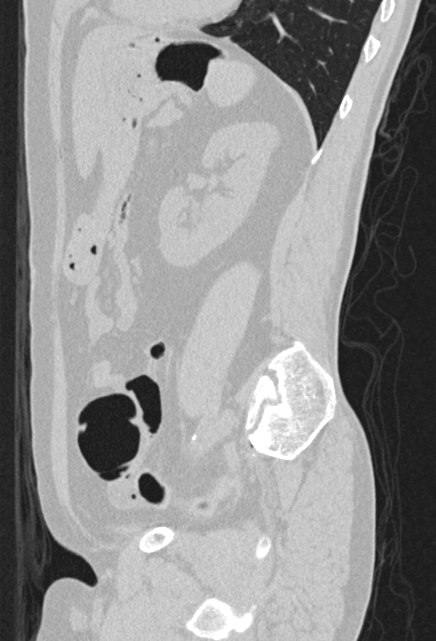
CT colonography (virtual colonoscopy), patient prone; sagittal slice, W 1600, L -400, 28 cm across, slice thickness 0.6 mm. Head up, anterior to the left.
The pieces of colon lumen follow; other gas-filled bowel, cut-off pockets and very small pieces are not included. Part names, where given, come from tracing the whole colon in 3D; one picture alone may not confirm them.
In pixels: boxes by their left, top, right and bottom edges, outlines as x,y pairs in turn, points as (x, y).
The plane lies 5 cm left of the midline. The open lumen of the colon shows in 2 places.
Transverse colon at (l=78, t=395, r=139, b=479): 3.3 cm wide, gas only. Sigmoid colon at (l=139, t=474, r=162, b=501): 1.2 cm wide, no fluid.